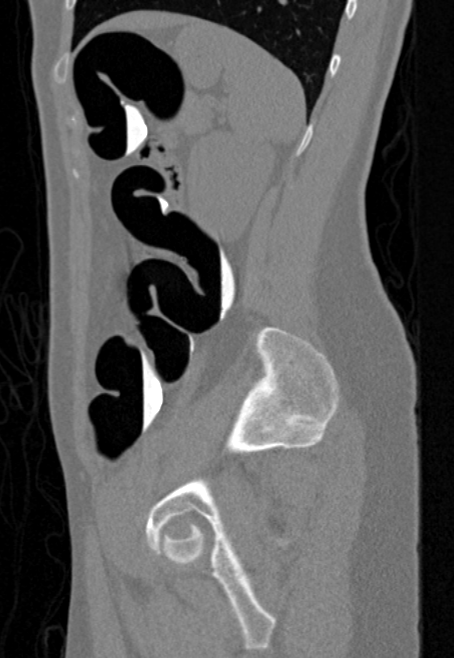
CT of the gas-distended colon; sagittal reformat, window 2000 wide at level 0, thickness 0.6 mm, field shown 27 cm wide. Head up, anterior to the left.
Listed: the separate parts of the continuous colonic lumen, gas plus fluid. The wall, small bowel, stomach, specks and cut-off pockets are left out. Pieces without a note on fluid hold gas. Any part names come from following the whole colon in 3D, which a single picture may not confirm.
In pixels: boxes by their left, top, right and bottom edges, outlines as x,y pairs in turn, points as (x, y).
The fluid lies against the back wall of the bowel, so the patient is supine.
The plane lies 6 cm left of the midline. Colon lumen: 3 pieces.
1. Colonic loop: (l=74, t=33, r=183, b=159); 3.3 cm wide; about 10% fluid, tagged bright, near 1050 HU, up to 17 mm deep, fluid at (l=119, t=101, r=147, b=155).
2. Colonic loop: outline (115,336,146,356,159,381,162,402,146,429,120,454,110,458,98,448,89,407,105,393,120,395,119,389,103,387,96,374,100,349); 2.8 cm wide; 20% of it is fluid, tagged (1100 HU), up to 13 mm deep, fluid at (l=140, t=352, r=162, b=429).
3. Colonic loop: outline (140,165,161,176,163,189,138,187,131,192,132,196,160,197,167,203,163,216,175,212,188,218,222,251,233,277,231,305,222,318,200,332,190,331,166,316,160,309,156,285,148,285,151,306,144,313,162,319,193,341,190,361,171,381,165,380,156,368,154,351,130,308,128,278,140,263,160,259,177,266,196,294,206,294,200,286,198,270,185,256,141,241,115,212,115,180,126,169); 2.4 cm wide; 10% of it is fluid, tagged bright, near 950 HU, up to 9 mm deep, fluid at (l=156, t=197, r=167, b=212), (l=219, t=250, r=234, b=318) and (l=187, t=336, r=193, b=361).